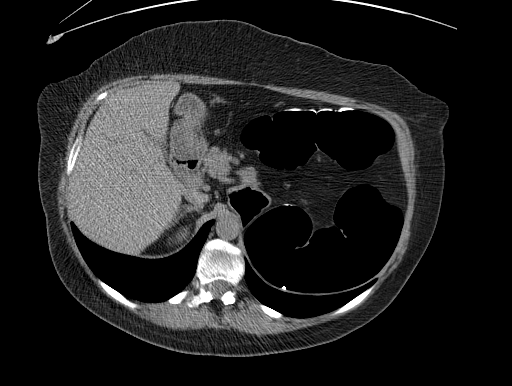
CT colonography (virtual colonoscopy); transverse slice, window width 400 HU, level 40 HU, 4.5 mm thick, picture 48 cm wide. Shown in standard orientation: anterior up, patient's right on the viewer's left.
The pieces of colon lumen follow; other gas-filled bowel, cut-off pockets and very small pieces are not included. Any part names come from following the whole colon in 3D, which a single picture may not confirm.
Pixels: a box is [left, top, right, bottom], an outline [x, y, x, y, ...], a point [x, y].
Position: prone, as the fluid layers on the front side.
Level: about 17 cm above the iliac crests. The open lumen of the colon shows in 2 places.
1. Loop of colon, on the patient's left: [243, 107, 392, 168]; 4.6 cm wide; a little fluid, tagged bright, near 280 HU, up to 7 mm deep, fluid at [331, 107, 352, 113].
2. Loop of colon, on the patient's left: outline [358, 187, 374, 189, 402, 219, 390, 254, 374, 274, 351, 286, 325, 291, 280, 286, 262, 274, 245, 242, 246, 233, 259, 218, 284, 206, 305, 214, 310, 232, 303, 242, 292, 247, 291, 254, 308, 247, 321, 230, 335, 228, 347, 239, 344, 228, 335, 221, 335, 213, 344, 195]; 5.0 cm wide; no fluid.